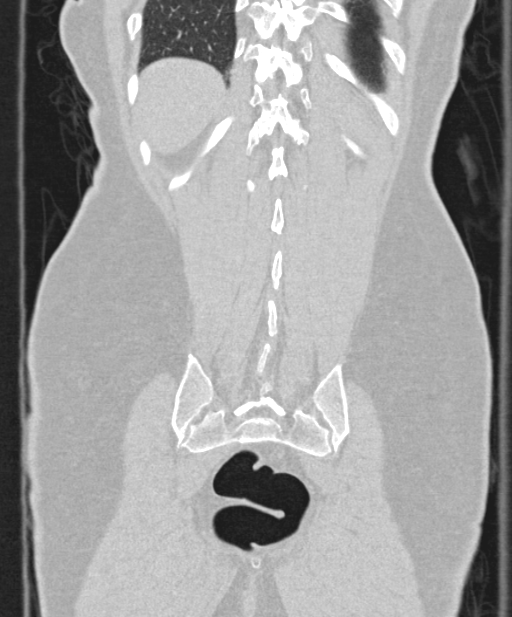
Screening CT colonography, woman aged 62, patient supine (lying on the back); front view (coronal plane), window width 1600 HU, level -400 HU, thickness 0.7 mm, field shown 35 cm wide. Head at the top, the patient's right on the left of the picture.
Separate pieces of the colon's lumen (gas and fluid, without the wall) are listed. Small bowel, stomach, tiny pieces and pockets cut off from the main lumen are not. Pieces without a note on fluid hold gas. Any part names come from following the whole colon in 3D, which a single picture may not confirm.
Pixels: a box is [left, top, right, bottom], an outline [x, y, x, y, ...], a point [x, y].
The open lumen of the colon shows in one place.
1. Rectum near the sigmoid colon, across the midline: outline [241, 452, 255, 455, 253, 471, 266, 466, 272, 474, 289, 474, 301, 482, 308, 495, 293, 532, 262, 545, 251, 541, 250, 548, 220, 538, 214, 525, 220, 510, 244, 506, 279, 520, 285, 512, 246, 497, 215, 491, 216, 474]; 2.6 cm wide.